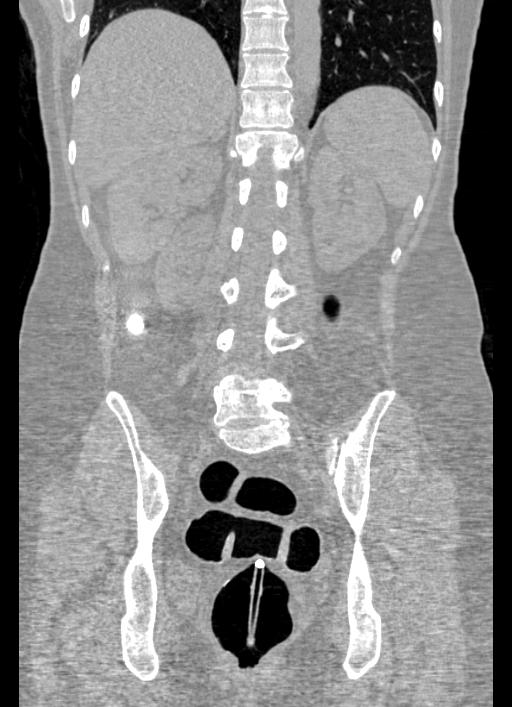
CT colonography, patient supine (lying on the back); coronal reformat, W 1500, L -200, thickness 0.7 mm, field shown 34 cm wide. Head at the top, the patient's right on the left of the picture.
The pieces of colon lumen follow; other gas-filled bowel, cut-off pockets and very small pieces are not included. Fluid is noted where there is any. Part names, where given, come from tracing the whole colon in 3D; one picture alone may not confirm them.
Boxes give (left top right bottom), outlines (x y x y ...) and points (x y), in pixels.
Colon lumen: 7 pieces.
| Part | Side | Place | Width | Content |
| --- | --- | --- | --- | --- |
| ascending colon | on the patient's right | (125 311 143 335) | 1.2 cm | fluid-filled, almost no gas, tagged bright, near 1860 HU |
| sigmoid colon | near the midline | (186 511 281 561) | 2.5 cm | gas-filled; some tagged residue lies along the wall |
| sigmoid colon | near the midline | (200 462 237 500) | 2.0 cm | gas |
| rectum | near the midline | outline (252 564 253 568 249 571 251 581 245 645 248 649 253 647 254 649 246 649 243 652 245 667 240 667 239 658 232 651 225 649 220 638 216 636 212 615 214 603 222 589) | 2.4 cm | gas-filled; some tagged residue lies along the wall |
| sigmoid colon near the rectum | near the midline | (236 477 295 514) | 2.2 cm | gas |
| rectum | near the midline | outline (265 571 278 577 287 590 286 608 291 621 291 630 282 641 270 646 254 663 258 658 255 633 261 596 265 588 263 586) | 2.3 cm | gas |
| sigmoid colon | on the patient's left | (287 527 318 570) | 2.0 cm | gas |